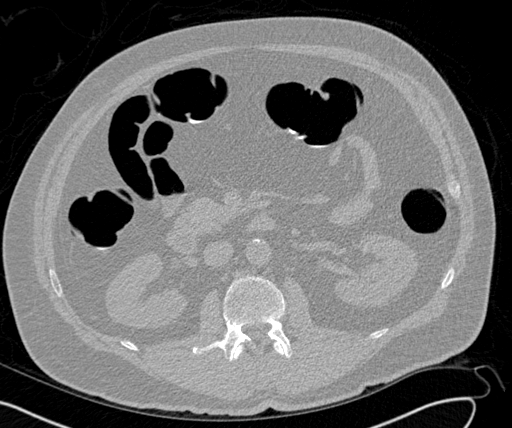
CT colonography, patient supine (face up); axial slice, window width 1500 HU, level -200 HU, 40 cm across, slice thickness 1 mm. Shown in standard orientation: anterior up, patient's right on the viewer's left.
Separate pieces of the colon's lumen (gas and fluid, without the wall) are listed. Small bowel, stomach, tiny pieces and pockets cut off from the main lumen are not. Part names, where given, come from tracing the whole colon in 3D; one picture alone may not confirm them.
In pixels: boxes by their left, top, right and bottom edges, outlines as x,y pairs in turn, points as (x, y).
The slice lies about 10 cm above the iliac crests. Colon lumen: 4 pieces.
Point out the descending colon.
On the patient's left, (l=402, t=189, r=445, b=232), 3.0 cm wide, gas-filled, no fluid.
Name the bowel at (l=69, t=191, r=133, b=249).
Ascending colon near the right colic (hepatic) flexure, 3.1 cm wide, gas only.
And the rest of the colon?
Transverse colon, on the patient's right, (l=154, t=68, r=226, b=121), 3.3 cm wide, gas, with bright residue at its wall.
Transverse colon, on the patient's left, outline (333,78,357,87,362,96,361,102,357,92,353,91,356,112,343,124,335,140,323,144,307,143,304,140,308,136,304,132,302,137,296,130,295,133,289,132,289,126,280,126,268,113,267,96,273,87,297,83,305,91,309,89,311,96,316,92,327,101,330,93,321,87), 3.4 cm wide, gas-filled; some tagged residue lies along the wall.
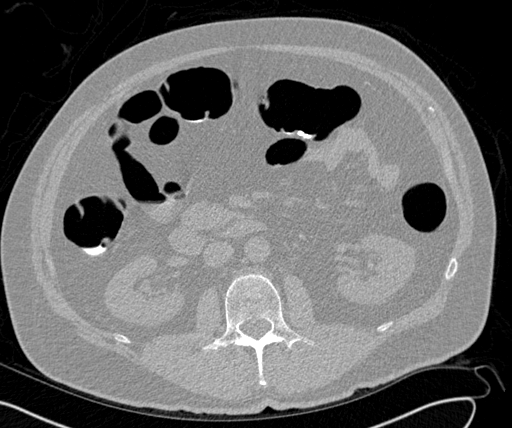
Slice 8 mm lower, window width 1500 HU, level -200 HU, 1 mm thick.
4 separate pieces of colon lumen.
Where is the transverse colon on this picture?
On the patient's right, (l=160, t=67, r=231, b=119), 3.5 cm wide, gas, with bright residue at its wall; on the patient's left, (l=259, t=80, r=360, b=139), 3.9 cm wide, a little fluid, tagged bright, near 970 HU, up to 6 mm deep, fluid at (l=291, t=130, r=312, b=137).
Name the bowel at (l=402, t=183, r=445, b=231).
Descending colon near the left colic (splenic) flexure, 3.2 cm wide, gas-filled, no fluid.
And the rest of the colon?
Ascending colon, on the patient's right, (l=64, t=197, r=122, b=255), 2.7 cm wide, fluid fills about 5%, tagged (760 HU), up to 9 mm deep, fluid at (l=82, t=244, r=104, b=255).
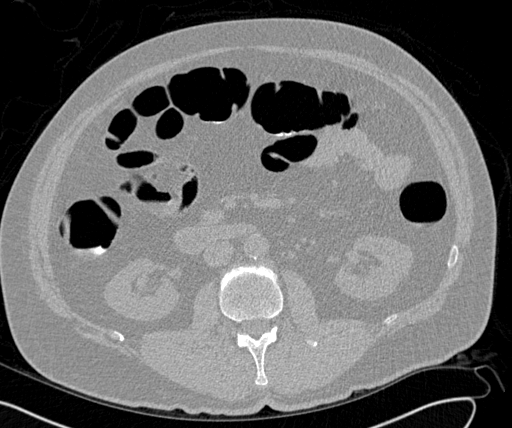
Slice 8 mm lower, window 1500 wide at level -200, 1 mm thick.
The open lumen of the colon shows in 5 places.
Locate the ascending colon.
On the patient's right, (l=69, t=200, r=116, b=254), 3.2 cm wide, about 10% fluid, contrast-tagged, about 380 HU, up to 8 mm deep, fluid at (l=75, t=245, r=105, b=254); on the patient's right, (l=102, t=197, r=120, b=215), 0.6 cm wide, gas only.
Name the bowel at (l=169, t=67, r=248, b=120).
Transverse colon, 3.5 cm wide, gas-filled, no fluid.
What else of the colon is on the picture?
Transverse colon, on the patient's left, (l=251, t=81, r=349, b=135), 3.6 cm wide, filled with gas.
Descending colon, on the patient's left, (l=400, t=182, r=445, b=221), 3.1 cm wide, gas only.